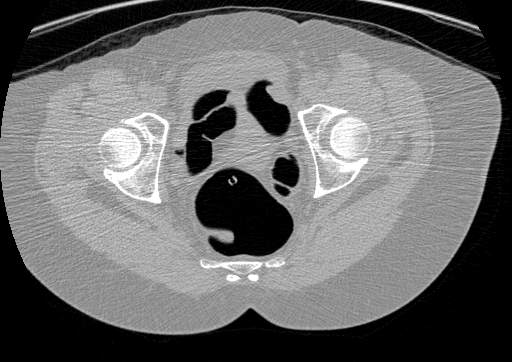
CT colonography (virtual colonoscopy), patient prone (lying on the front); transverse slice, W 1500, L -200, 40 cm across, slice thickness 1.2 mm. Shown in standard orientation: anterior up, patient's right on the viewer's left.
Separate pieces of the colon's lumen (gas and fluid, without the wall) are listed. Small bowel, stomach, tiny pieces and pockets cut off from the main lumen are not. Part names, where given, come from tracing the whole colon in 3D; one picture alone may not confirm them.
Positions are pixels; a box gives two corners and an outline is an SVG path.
Height: about 13 cm below the iliac crests. 4 separate pieces of colon lumen.
1. Rectum, near the midline: x1=196 y1=169 x2=292 y2=255; 4.6 cm wide; no fluid.
2. Sigmoid colon, near the midline: outline M262 81L268 83L264 86L267 95L274 102L285 106L288 111L289 121L285 124L287 125L285 131L280 134H273L266 130L249 109L248 93L255 84Z; 2.2 cm wide; filled with gas.
3. Sigmoid colon, on the patient's left: x1=273 y1=158 x2=298 y2=185; 1.7 cm wide; filled with gas.
4. Sigmoid colon, near the midline: x1=275 y1=185 x2=288 y2=195; 0.5 cm wide; filled with gas.